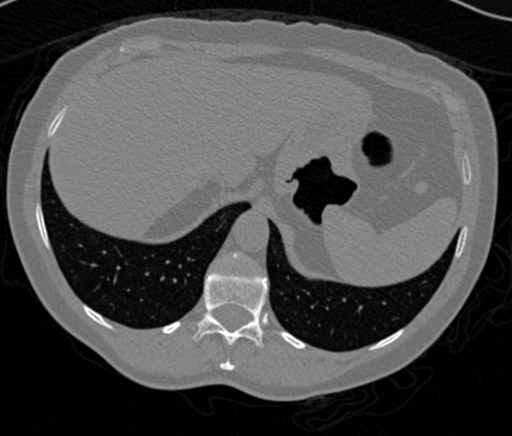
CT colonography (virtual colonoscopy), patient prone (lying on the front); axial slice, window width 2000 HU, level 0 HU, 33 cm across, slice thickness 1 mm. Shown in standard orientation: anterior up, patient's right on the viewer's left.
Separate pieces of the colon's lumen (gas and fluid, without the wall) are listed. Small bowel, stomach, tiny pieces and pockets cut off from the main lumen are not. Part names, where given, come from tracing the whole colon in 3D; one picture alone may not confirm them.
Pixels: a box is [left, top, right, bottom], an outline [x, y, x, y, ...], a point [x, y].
Height: about 16 cm above the iliac crests. One piece of colon lumen.
1. Left colic (splenic) flexure, on the patient's left: [363, 133, 390, 164]; 1.5 cm wide; gas only.